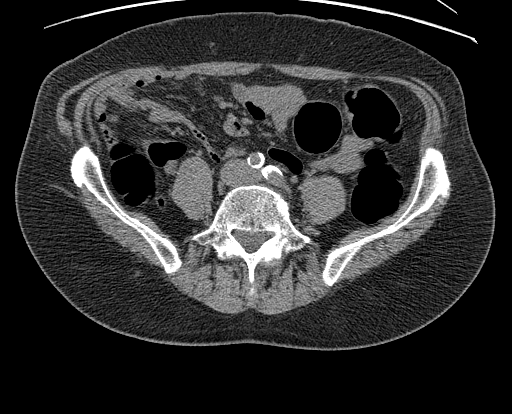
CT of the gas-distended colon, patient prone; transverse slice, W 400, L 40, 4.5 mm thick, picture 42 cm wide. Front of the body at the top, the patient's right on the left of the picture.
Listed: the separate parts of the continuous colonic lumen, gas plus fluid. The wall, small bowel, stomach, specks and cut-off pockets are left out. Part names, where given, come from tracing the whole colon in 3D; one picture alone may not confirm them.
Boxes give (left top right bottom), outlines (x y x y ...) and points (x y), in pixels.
Height: about 3 cm below the iliac crests. The open lumen of the colon shows in 6 places.
1. Cecum, on the patient's right: (112 156 151 198); 2.6 cm wide; no fluid.
2. Cecum, on the patient's right: (113 148 128 156); 0.6 cm wide; filled with gas.
3. Transverse colon, on the patient's left: (295 104 340 151); 3.6 cm wide; gas only.
4. Transverse colon, on the patient's left: (351 89 398 136); 3.2 cm wide; filled with gas.
5. Junction of the sigmoid and descending colon, on the patient's left: (352 167 400 221); 2.8 cm wide; gas only.
6. Junction of the sigmoid and descending colon, on the patient's left: (368 152 382 162); 0.8 cm wide; filled with gas.